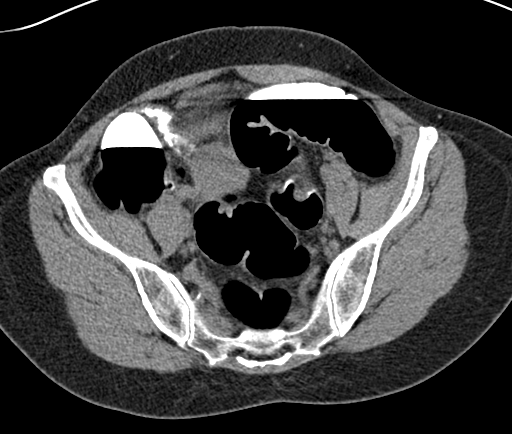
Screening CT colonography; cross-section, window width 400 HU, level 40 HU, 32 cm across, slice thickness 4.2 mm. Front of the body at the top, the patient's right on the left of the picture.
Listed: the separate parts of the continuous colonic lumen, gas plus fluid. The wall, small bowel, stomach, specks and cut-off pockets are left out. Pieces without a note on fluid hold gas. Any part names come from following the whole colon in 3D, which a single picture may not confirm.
Positions are pixels; a box gives two corners and an outline is an SVG path.
Position: prone, as the fluid layers on the anterior side.
The slice lies about 7 cm below the top of the iliac crests. 5 separate pieces of colon lumen.
1. Cecum near the ascending colon, on the patient's right: x1=97 y1=114 x2=162 y2=209; 3.6 cm wide; about 30% fluid, contrast-tagged, about 960 HU, up to 23 mm deep, fluid at x1=103 y1=114 x2=160 y2=150.
2. Sigmoid colon, near the midline: x1=195 y1=204 x2=305 y2=275; 2.8 cm wide.
3. Upper rectum or lowest sigmoid colon, near the midline: x1=227 y1=287 x2=286 y2=323; 1.5 cm wide.
4. Sigmoid colon near the descending colon, on the patient's left: outline M303 83L340 89L370 110L390 142L392 156L386 168L377 172L357 168L343 150L330 144L329 135L323 141L311 139L292 126L277 125L262 111L257 113L258 120L247 119L244 126L251 130L267 128L269 138L285 137L284 151L291 157L279 167L265 170L239 156L232 134L236 109L259 91Z; 3.3 cm wide; about 15% fluid, tagged (980 HU), up to 11 mm deep, fluid at x1=247 y1=83 x2=357 y2=100.
5. Sigmoid colon, on the patient's left: outline M287 188L289 198L296 204L304 203L313 196L319 201L320 213L314 223L306 227H300L274 205L273 199L276 196L283 195Z; 1.5 cm wide.
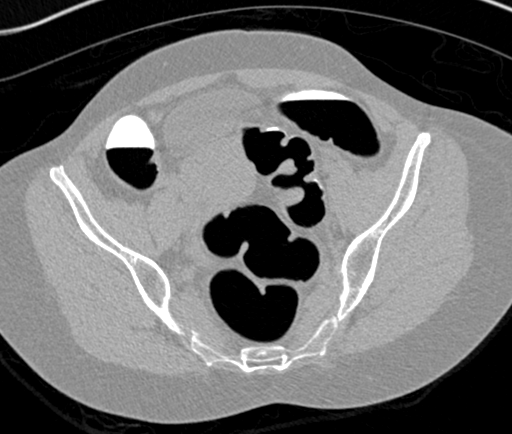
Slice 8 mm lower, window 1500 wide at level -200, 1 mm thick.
Colon lumen: 5 pieces.
1. Cecum, on the patient's right: x1=106 y1=116 x2=156 y2=188; 2.9 cm wide; about 45% fluid, contrast-tagged, about 990 HU, up to 22 mm deep, fluid at x1=106 y1=116 x2=153 y2=150.
2. Sigmoid colon, across the midline: outline M255 205L275 214L289 231L288 242L300 238L315 247L318 263L308 278L255 274L244 260L249 248L246 239L232 255H219L209 249L204 239L208 223L219 215L227 219L238 208Z; 2.7 cm wide.
3. Upper rectum or lowest sigmoid colon, near the midline: x1=210 y1=270 x2=297 y2=340; 2.9 cm wide.
4. Sigmoid colon, near the midline: outline M253 128L260 133H282L279 140L281 147L287 146L294 138L307 144L310 153L305 158L313 164L312 170L302 180L307 184L315 183L321 191L324 211L314 224H298L288 211L289 207L305 197L302 186L283 187L272 183L277 176H291L297 172L294 159L287 157L273 171L263 174L248 157L243 137L246 130Z; 2.0 cm wide; gas-filled; some tagged residue lies along the wall.
5. Sigmoid colon near the descending colon, on the patient's left: outline M302 91L331 92L349 98L370 122L377 150L371 154L354 153L335 144L331 136L322 139L303 129L280 106L284 96Z; 2.8 cm wide; fluid fills about 15%, tagged (1040 HU), up to 8 mm deep, fluid at x1=281 y1=91 x2=349 y2=102.
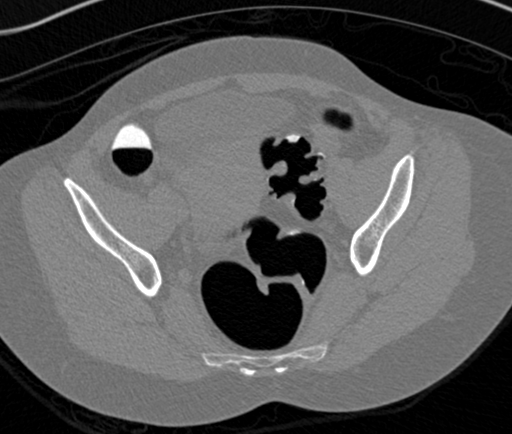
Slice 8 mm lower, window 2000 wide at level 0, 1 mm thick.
Colon lumen: 5 pieces.
1. Cecum, on the patient's right: x1=112 y1=124 x2=151 y2=174; 2.4 cm wide; fluid fills about 50%, contrast-tagged, about 980 HU, up to 18 mm deep, fluid at x1=112 y1=124 x2=150 y2=151.
2. Upper rectum or lowest sigmoid colon, near the midline: x1=202 y1=262 x2=301 y2=349; 3.4 cm wide.
3. Sigmoid colon, near the midline: outline M261 219L277 227L275 239L278 241L301 234L312 235L321 241L325 254L324 269L311 292L300 272L266 275L262 272L261 264L253 260L247 246L253 228L249 224Z; 2.4 cm wide.
4. Sigmoid colon, near the midline: outline M300 138L309 145V151L304 153L303 157H316V169L307 174H300L297 182L306 186L322 179L318 184L325 192L324 197L318 201L322 206L319 214L311 219L304 217L295 206L297 196L294 191H286L277 197L270 185L271 177H283L287 173V162L279 159L267 168L262 158L261 148L268 139H272L271 145L276 147L284 140L295 144Z; 1.5 cm wide; gas, with bright residue at its wall.
5. Sigmoid colon near the descending colon, on the patient's left: x1=326 y1=111 x2=350 y2=127; 0.7 cm wide.